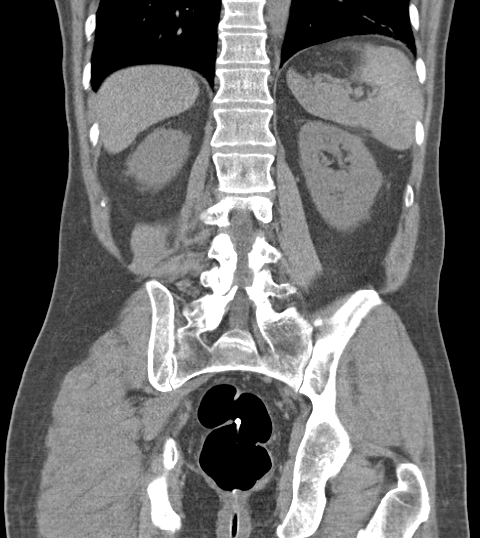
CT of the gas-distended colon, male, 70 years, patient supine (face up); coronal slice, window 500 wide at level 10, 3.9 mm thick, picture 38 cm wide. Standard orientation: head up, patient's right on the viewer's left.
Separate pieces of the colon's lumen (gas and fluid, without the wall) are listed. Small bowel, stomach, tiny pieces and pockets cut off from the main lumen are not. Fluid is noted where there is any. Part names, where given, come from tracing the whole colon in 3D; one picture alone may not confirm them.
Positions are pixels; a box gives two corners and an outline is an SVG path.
One piece of colon lumen.
1. Loop of colon, near the midline: x1=199 y1=386 x2=270 y2=489; 3.0 cm wide; gas-filled; some tagged residue lies along the wall.